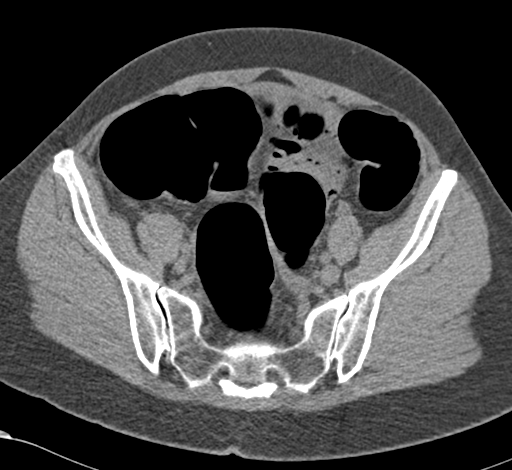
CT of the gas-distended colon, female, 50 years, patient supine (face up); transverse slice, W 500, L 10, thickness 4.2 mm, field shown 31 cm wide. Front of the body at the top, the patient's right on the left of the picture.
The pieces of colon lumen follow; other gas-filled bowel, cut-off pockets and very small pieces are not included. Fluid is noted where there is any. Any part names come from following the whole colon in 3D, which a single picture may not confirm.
Boxes give (left top right bottom), outlines (x y x y ...) and points (x y), in pixels.
Height: about 7 cm below the top of the iliac crests. Colon lumen: 5 pieces.
Loop of colon, on the patient's right, at (101 88 260 198): 5.1 cm wide. Loop of colon, near the midline, at (197 205 272 323): 4.3 cm wide. Loop of colon, near the midline, at (264 174 324 251): 3.5 cm wide. Loop of colon, on the patient's left, at (305 119 319 134): 0.8 cm wide. Loop of colon, on the patient's left, at outline (359 111 406 126 418 151 416 172 409 188 387 208 371 207 361 194 363 170 377 171 384 162 353 155 340 137 342 120): 2.8 cm wide.